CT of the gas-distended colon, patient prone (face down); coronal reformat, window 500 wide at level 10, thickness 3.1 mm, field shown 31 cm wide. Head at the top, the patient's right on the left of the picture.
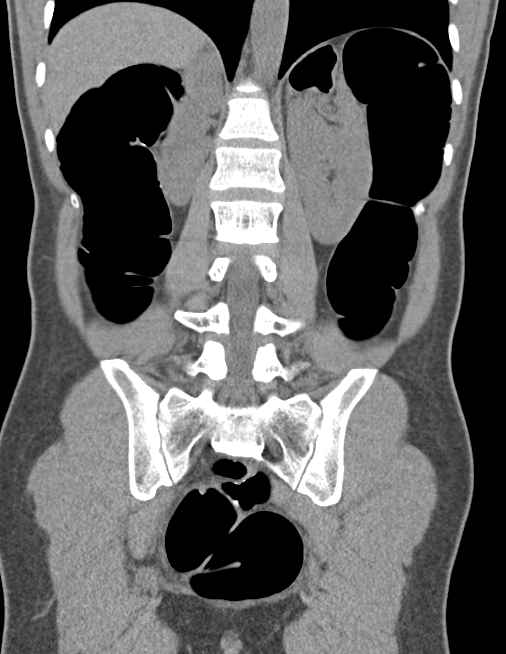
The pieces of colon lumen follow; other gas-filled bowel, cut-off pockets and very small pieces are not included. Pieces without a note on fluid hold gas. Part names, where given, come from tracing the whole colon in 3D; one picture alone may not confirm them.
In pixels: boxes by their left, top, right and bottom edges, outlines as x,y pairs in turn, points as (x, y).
Colon lumen: 7 pieces.
1. Colon, on the patient's right: (l=58, t=65, r=170, b=320); 4.8 cm wide.
2. Colon, on the patient's right: (l=163, t=69, r=179, b=94); 0.7 cm wide.
3. Colon, near the midline: (l=166, t=491, r=301, b=598); 3.8 cm wide.
4. Colon, near the midline: (l=216, t=462, r=245, b=477); 0.8 cm wide.
5. Colon, near the midline: outline (257,475,261,476,265,480,267,486,266,496,262,500,255,500,249,507,242,504,238,498,236,498,227,490,225,486,226,484,231,483,240,487,247,480,254,478); 1.4 cm wide.
6. Colon, on the patient's left: (l=328, t=202, r=415, b=336); 4.0 cm wide.
7. Colon, on the patient's left: (l=344, t=30, r=449, b=204); 4.6 cm wide.